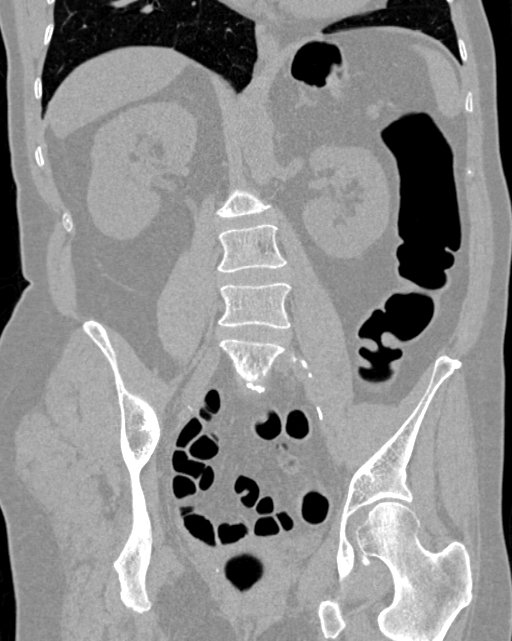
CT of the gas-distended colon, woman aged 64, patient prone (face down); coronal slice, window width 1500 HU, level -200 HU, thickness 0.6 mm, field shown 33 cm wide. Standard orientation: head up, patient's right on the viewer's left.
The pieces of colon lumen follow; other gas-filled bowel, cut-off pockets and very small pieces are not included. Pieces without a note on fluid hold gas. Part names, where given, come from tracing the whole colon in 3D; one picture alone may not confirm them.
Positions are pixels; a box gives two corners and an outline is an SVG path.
The open lumen of the colon shows in 6 places.
| Part | Side | Place | Width |
| --- | --- | --- | --- |
| rectum | near the midline | x1=226 y1=556 x2=260 y2=589 | 1.9 cm |
| sigmoid colon | near the midline | outline M270 414H275L278 417L280 429L279 433L273 438L267 439L263 438L256 429L257 425H262L269 419Z | 1.1 cm |
| sigmoid colon | on the patient's left | x1=286 y1=410 x2=307 y2=438 | 1.4 cm |
| sigmoid colon | on the patient's left | x1=302 y1=492 x2=327 y2=523 | 1.6 cm |
| descending colon near the sigmoid colon | on the patient's left | outline M395 294L429 297L432 314L424 328L410 339L402 340L389 330L382 331L380 344L391 350H400L401 354L388 362L389 374L385 378H364L360 369L370 370L373 365L359 351L363 347L370 352H377L379 346L375 340L360 336L359 331L374 311H386V302Z | 2.7 cm |
| descending colon near the splenic flexure | on the patient's left | x1=382 y1=114 x2=460 y2=288 | 3.8 cm |